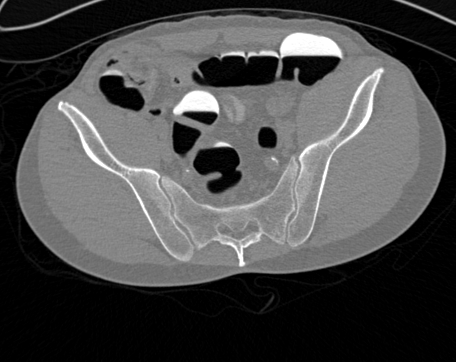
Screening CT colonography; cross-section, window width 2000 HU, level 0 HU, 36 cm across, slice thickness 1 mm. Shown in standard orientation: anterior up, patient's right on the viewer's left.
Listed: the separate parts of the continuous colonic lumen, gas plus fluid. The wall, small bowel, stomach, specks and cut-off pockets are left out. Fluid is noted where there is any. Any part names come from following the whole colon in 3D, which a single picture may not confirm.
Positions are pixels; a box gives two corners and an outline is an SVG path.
Position: prone (face down), as the fluid layers on the front side.
Level: about 7 cm below the iliac crests. 7 separate pieces of colon lumen.
Cecum, on the patient's right, at outline M107 71L120 72L122 74V85L125 88L135 89L139 93L143 100L139 109L136 110L124 107L110 101L100 87V79Z: 1.8 cm wide, about 10% fluid, tagged bright, near 510 HU, up to 5 mm deep, fluid at x1=104 y1=71 x2=122 y2=76. Sigmoid colon, on the patient's right, at x1=173 y1=122 x2=199 y2=153: 1.7 cm wide. Sigmoid colon, near the midline, at x1=182 y1=91 x2=218 y2=123: 2.3 cm wide, about 75% fluid, tagged bright, near 1010 HU, up to 19 mm deep, fluid at x1=182 y1=91 x2=218 y2=114. Sigmoid colon, near the midline, at x1=193 y1=51 x2=279 y2=86: 2.6 cm wide, 10% of it is fluid, contrast-tagged, about 700 HU, up to 7 mm deep, fluid at x1=224 y1=51 x2=279 y2=59. Upper rectum or lowest sigmoid colon, near the midline, at x1=194 y1=148 x2=240 y2=191: 1.9 cm wide, gas-filled; some tagged residue lies along the wall. Sigmoid colon, on the patient's left, at x1=259 y1=128 x2=275 y2=146: 1.4 cm wide. Sigmoid colon, on the patient's left, at x1=281 y1=33 x2=341 y2=84: 3.2 cm wide, fluid fills about 50%, tagged (1030 HU), up to 20 mm deep, fluid at x1=282 y1=33 x2=341 y2=58.
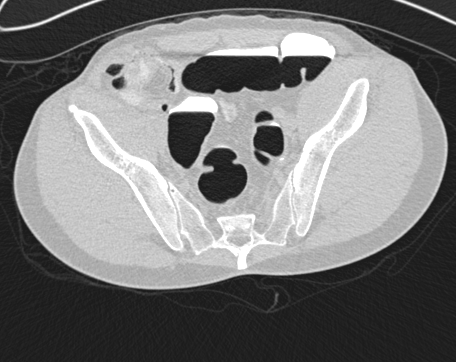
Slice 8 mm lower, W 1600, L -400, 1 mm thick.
Colon lumen: 6 pieces.
Sigmoid colon, on the patient's right, at x1=168 y1=97 x2=214 y2=167: 3.2 cm wide, about 25% fluid, contrast-tagged, about 990 HU, up to 14 mm deep, fluid at x1=170 y1=97 x2=214 y2=114. Sigmoid colon, across the midline, at outline M290 34L316 36L332 47L329 61L312 79H306L307 68L302 66L299 83L286 86L281 82L270 90L244 85L233 91L216 88L203 92L183 83L186 67L208 53L279 47Z: 3.2 cm wide, 30% of it is fluid, tagged bright, near 1000 HU, fluid at x1=207 y1=34 x2=332 y2=59. Upper rectum or lowest sigmoid colon, near the midline, at x1=198 y1=149 x2=246 y2=202: 2.6 cm wide. Sigmoid colon, on the patient's left, at x1=254 y1=126 x2=282 y2=155: 2.0 cm wide, gas, with bright residue at its wall. Sigmoid colon, near the midline, at x1=255 y1=151 x2=268 y2=163: 0.5 cm wide. Sigmoid colon, on the patient's left, at x1=256 y1=112 x2=272 y2=121: 0.6 cm wide.
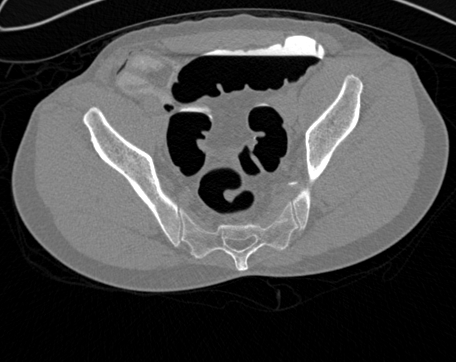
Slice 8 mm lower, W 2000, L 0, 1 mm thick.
The open lumen of the colon shows in 5 places.
Sigmoid colon, on the patient's right, at x1=167 y1=107 x2=210 y2=175: 2.5 cm wide, about 5% fluid, tagged (680 HU), up to 6 mm deep, fluid at x1=183 y1=107 x2=206 y2=114. Sigmoid colon, across the midline, at outline M291 36L311 38L322 47V56L295 80L284 77L279 87L265 89H254L245 83L242 88L227 92L217 82L219 94L215 96L203 94L187 102L174 97L172 87L179 82L182 68L205 53L264 49Z: 3.1 cm wide, about 25% fluid, contrast-tagged, about 1000 HU, fluid at x1=206 y1=36 x2=322 y2=58. Upper rectum or lowest sigmoid colon, near the midline, at outline M220 169L231 170L239 178L237 187H227L222 191L223 198L227 202L232 203L243 192H249L252 195V201L247 207L221 212L209 206L202 199L199 194L202 178L206 174Z: 1.9 cm wide. Sigmoid colon, near the midline, at outline M245 147L248 150V155L250 159L258 169V172L254 174L247 173L241 164L239 155Z: 0.9 cm wide. Sigmoid colon, on the patient's left, at x1=249 y1=107 x2=286 y2=171: 2.1 cm wide, gas, with bright residue at its wall.